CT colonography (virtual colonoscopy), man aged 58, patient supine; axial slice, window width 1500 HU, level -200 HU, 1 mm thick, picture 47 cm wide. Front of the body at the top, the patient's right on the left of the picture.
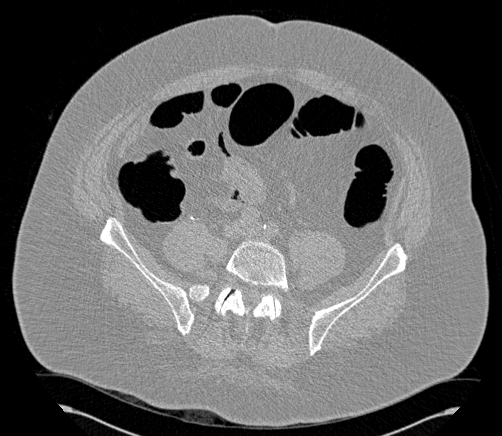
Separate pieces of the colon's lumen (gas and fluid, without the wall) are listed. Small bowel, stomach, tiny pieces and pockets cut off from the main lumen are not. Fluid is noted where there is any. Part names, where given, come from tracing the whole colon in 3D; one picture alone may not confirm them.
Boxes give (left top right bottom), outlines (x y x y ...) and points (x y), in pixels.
Level: about 3 cm below the iliac crests. 5 separate pieces of colon lumen.
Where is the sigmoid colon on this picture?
Near the midline, (229 84 293 145), 4.5 cm wide; on the patient's left, (294 95 353 135), 3.5 cm wide; on the patient's left, (356 113 362 125), 0.7 cm wide.
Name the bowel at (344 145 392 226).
Junction of the sigmoid and descending colon, 3.5 cm wide.
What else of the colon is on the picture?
Cecum, on the patient's right, (119 152 184 221), 4.3 cm wide.